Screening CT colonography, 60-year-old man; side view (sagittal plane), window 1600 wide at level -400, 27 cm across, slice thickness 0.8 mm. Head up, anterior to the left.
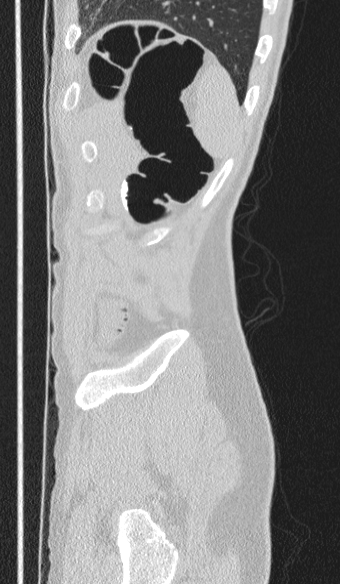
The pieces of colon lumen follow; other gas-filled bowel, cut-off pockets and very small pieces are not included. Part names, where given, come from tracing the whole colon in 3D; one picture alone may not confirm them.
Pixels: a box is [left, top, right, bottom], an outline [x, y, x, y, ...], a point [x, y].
Position: prone, as the fluid layers on the front side.
The plane lies 12 cm left of the midline. Colon lumen: 5 pieces.
Transverse colon near the splenic flexure at outline [93, 54, 97, 54, 110, 65, 116, 67, 122, 72, 123, 77, 121, 83, 119, 85, 113, 84, 110, 86, 118, 89, 110, 98, 102, 96, 93, 85, 89, 70, 90, 59]: 1.9 cm wide, no fluid. Splenic flexure at outline [122, 26, 132, 27, 139, 50, 132, 59, 131, 65, 126, 68, 115, 63, 110, 58, 110, 52, 108, 50, 103, 48, 102, 51, 97, 47, 98, 41, 102, 41, 107, 32]: 2.3 cm wide, no fluid. Descending colon running into the splenic flexure at outline [187, 40, 203, 50, 202, 60, 190, 83, 180, 90, 178, 99, 188, 120, 185, 126, 211, 158, 212, 169, 199, 172, 206, 179, 187, 200, 174, 199, 164, 192, 167, 201, 158, 197, 152, 200, 164, 208, 162, 215, 147, 222, 138, 221, 124, 208, 123, 180, 132, 174, 145, 178, 147, 175, 139, 170, 139, 165, 148, 158, 169, 164, 172, 161, 162, 157, 165, 152, 149, 153, 135, 137, 133, 126, 125, 117, 125, 95, 140, 57, 156, 47, 172, 42, 182, 45]: 4.2 cm wide, under 5% fluid, contrast-tagged, about 870 HU, up to 7 mm deep, fluid at [121, 179, 129, 213]. Splenic flexure at [139, 26, 157, 46]: 1.1 cm wide, filled with gas. Splenic flexure at [159, 30, 173, 38]: 0.6 cm wide, filled with gas.